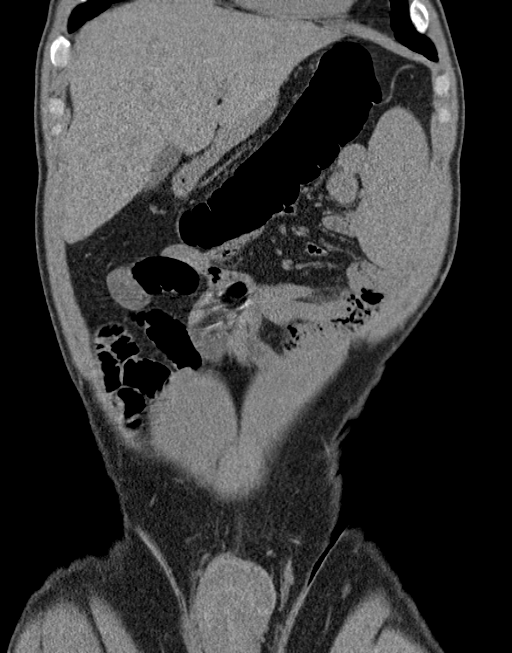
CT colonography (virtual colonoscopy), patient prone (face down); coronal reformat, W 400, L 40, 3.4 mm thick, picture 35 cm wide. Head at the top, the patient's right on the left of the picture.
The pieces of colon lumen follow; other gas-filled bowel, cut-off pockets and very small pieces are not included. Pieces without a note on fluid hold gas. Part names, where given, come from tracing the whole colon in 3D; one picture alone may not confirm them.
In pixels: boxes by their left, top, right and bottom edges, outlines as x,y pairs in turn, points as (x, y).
The open lumen of the colon shows in 2 places.
1. Transverse colon, on the patient's right: (l=181, t=214, r=194, b=242); 0.8 cm wide.
2. Transverse colon near the left colic (splenic) flexure, across the midline: outline (340,44,352,44,364,51,379,92,378,100,365,99,370,104,360,128,342,144,336,142,337,152,330,162,325,166,316,162,317,175,299,182,295,198,287,204,283,201,281,208,262,223,217,244,200,245,194,209,204,205,215,217,209,203,215,203,213,194,223,192,228,180,236,179,240,167,282,127,311,86,323,57); 4.4 cm wide.